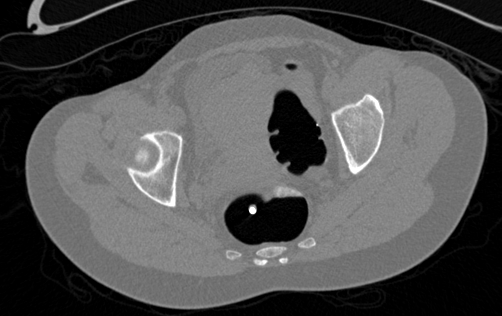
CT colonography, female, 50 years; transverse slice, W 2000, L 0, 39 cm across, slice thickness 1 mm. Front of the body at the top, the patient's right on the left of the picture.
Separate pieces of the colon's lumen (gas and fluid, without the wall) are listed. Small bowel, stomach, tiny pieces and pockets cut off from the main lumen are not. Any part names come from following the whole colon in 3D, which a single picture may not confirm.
Pixels: a box is [left, top, right, bottom], an outline [x, y, x, y, ...], a point [x, y].
The fluid lies against the front wall of the bowel, so the patient is prone.
Level: about 11 cm below the top of the iliac crests. Colon lumen: 2 pieces.
1. Rectum, near the midline: [225, 187, 307, 243]; 3.4 cm wide; about 5% fluid, contrast-tagged, about 320 HU, up to 9 mm deep, fluid at [273, 187, 301, 198].
2. Sigmoid colon, near the midline: outline [283, 91, 291, 92, 297, 97, 319, 128, 317, 139, 322, 141, 325, 149, 321, 163, 309, 164, 300, 173, 288, 169, 291, 164, 289, 160, 279, 161, 277, 156, 280, 152, 278, 149, 275, 151, 270, 143, 270, 137, 277, 135, 279, 129, 270, 131, 268, 125, 275, 98]; 3.2 cm wide; gas-filled, no fluid.